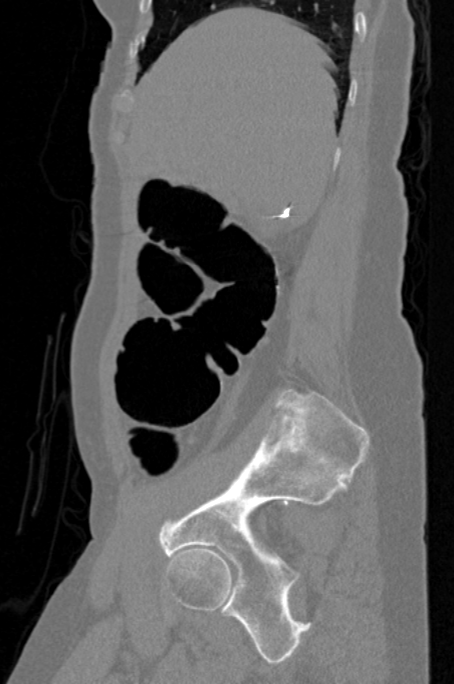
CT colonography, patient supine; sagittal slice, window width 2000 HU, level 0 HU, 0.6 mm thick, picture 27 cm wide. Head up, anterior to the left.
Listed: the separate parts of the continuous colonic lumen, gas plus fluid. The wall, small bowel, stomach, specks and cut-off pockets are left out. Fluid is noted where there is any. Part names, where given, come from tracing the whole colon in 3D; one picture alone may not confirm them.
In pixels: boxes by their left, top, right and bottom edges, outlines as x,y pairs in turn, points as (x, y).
The plane lies 7 cm right of the midline. The open lumen of the colon shows in 3 places.
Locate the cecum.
(l=130, t=429, r=176, b=474), 2.1 cm wide.
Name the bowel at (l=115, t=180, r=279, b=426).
Stretch from the hepatic flexure to the upper cecum or lowest ascending colon, 5.3 cm wide, a trace of fluid.
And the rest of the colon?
Transverse colon, outline (149,243,171,255,177,262,189,266,200,279,202,290,186,309,173,313,163,312,143,287,138,269,139,257), 2.8 cm wide.